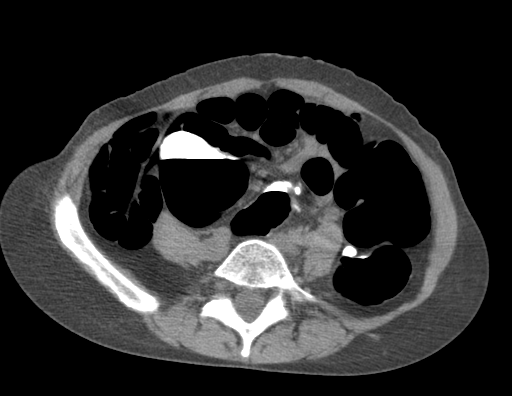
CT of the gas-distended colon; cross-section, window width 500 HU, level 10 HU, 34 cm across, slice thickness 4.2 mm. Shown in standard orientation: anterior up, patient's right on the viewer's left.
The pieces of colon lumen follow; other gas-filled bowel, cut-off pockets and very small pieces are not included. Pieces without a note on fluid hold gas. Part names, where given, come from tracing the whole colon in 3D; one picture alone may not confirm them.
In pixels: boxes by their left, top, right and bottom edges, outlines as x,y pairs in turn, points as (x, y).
Position: prone (lying on the front), as the fluid layers on the anterior side.
Height: about 1 cm below the top of the iliac crests. The open lumen of the colon shows in 4 places.
1. Loop of colon, on the patient's right: (l=161, t=133, r=247, b=225); 4.6 cm wide; about 25% fluid, contrast-tagged, about 1580 HU, up to 20 mm deep, fluid at (l=162, t=133, r=232, b=162).
2. Loop of colon, near the midline: outline (275,182,283,183,287,190,285,216,274,226,270,225,264,233,240,233,236,231,233,222,238,214,257,202,265,194,265,189); 2.0 cm wide; 10% of it is fluid, tagged bright, near 1090 HU, up to 9 mm deep, fluid at (l=265, t=182, r=287, b=194).
3. Loop of colon, on the patient's left: (l=335, t=142, r=428, b=245); 4.1 cm wide.
4. Loop of colon, on the patient's left: (l=336, t=246, r=409, b=303); 2.9 cm wide; about 5% fluid, tagged bright, near 860 HU, up to 10 mm deep, fluid at (l=342, t=246, r=364, b=260).